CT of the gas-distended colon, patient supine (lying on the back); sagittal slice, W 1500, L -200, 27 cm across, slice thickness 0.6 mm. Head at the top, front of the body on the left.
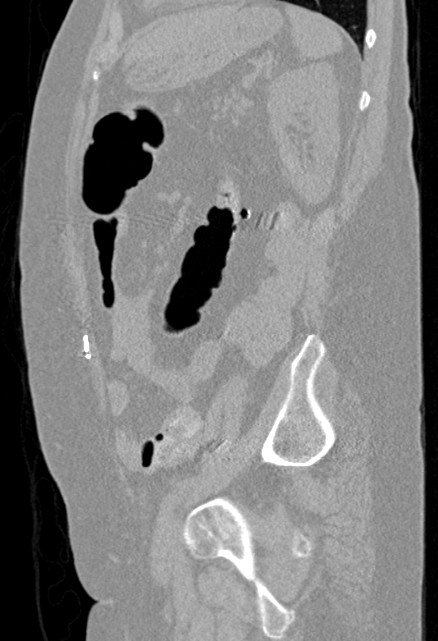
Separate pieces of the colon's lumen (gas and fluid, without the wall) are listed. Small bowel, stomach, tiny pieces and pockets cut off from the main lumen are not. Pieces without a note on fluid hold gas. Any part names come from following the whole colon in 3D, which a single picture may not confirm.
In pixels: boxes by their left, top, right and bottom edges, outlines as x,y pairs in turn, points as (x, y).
The plane lies 6 cm left of the midline. Colon lumen: 2 pieces.
1. Colon: (l=83, t=110, r=162, b=213); 3.5 cm wide.
2. Colon: outline (213,207,230,211,230,225,234,226,220,278,217,286,209,289,209,297,197,308,195,323,173,329,166,318,171,294,182,277,187,252,195,245,196,230,210,224,208,214); 2.4 cm wide.